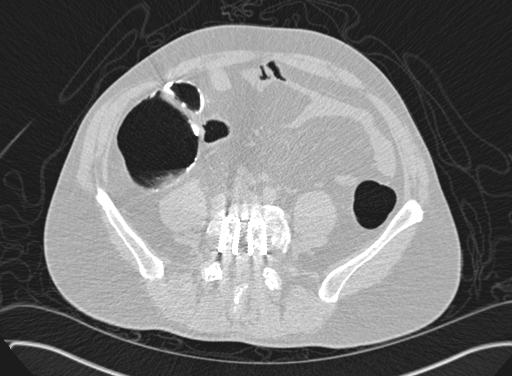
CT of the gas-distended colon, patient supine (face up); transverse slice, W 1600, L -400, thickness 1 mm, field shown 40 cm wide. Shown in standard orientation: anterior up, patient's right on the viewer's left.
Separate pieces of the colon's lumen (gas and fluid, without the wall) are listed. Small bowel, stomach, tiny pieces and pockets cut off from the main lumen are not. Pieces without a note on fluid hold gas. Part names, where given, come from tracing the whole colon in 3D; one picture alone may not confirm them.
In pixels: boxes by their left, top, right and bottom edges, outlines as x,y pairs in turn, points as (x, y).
Height: about 2 cm below the top of the iliac crests. Colon lumen: 3 pieces.
Cecum, on the patient's right, at outline (158,92,162,101,184,117,197,137,197,145,192,162,146,178,148,186,131,175,117,136,127,115): 5.4 cm wide, gas, with bright residue at its wall. Cecum, on the patient's right, at outline (182,83,188,84,195,88,199,99,198,108,192,108,185,101,181,100,176,94,176,92,171,88,174,84): 1.4 cm wide, gas-filled; some tagged residue lies along the wall. Sigmoid-descending junction, on the patient's left, at (l=354, t=181, r=395, b=228): 2.9 cm wide.
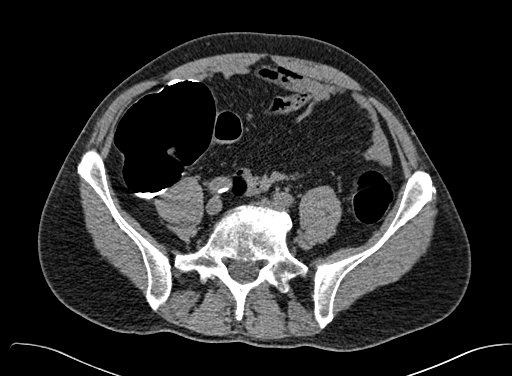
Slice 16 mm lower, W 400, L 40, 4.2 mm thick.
The open lumen of the colon shows in 3 places.
Cecum, on the patient's right, at outline (184,82,202,84,211,96,214,113,208,141,190,162,181,153,182,143,169,145,164,155,176,164,178,176,164,191,151,197,139,196,124,176,126,154,115,142,118,127,140,100): 4.7 cm wide, under 5% fluid, contrast-tagged, about 650 HU, up to 9 mm deep, fluid at (l=134, t=187, r=165, b=197). Sigmoid-descending junction, on the patient's left, at (l=355, t=186, r=391, b=222): 2.3 cm wide. Sigmoid-descending junction, on the patient's left, at (l=360, t=173, r=382, b=184): 0.8 cm wide.
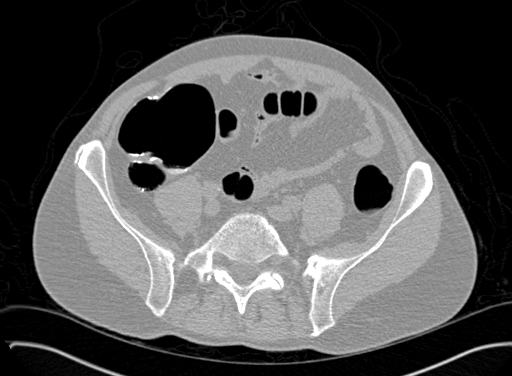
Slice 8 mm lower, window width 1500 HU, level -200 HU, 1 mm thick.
6 separate pieces of colon lumen.
Cecum, on the patient's right, at (l=119, t=84, r=214, b=173): 5.4 cm wide, under 5% fluid, tagged bright, near 280 HU, up to 7 mm deep, fluid at (l=168, t=165, r=188, b=173). Cecum, on the patient's right, at (l=129, t=163, r=164, b=190): 1.8 cm wide, gas, with bright residue at its wall. Sigmoid colon, near the midline, at (l=264, t=94, r=277, b=113): 1.1 cm wide. Sigmoid colon, on the patient's left, at (l=281, t=91, r=300, b=115): 1.5 cm wide. Sigmoid colon, on the patient's left, at (l=304, t=93, r=315, b=114): 0.9 cm wide. Sigmoid-descending junction, on the patient's left, at (l=354, t=166, r=392, b=209): 2.7 cm wide.